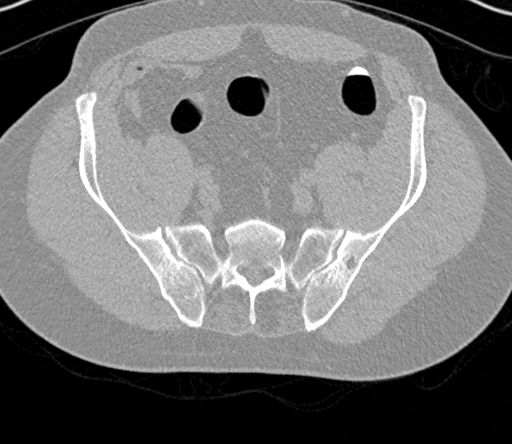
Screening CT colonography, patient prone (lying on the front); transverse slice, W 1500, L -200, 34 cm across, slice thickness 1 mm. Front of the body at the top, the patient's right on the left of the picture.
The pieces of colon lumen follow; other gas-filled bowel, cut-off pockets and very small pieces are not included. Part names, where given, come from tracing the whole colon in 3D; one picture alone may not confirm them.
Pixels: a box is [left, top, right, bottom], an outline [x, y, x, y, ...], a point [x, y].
Height: about 7 cm below the top of the iliac crests. The open lumen of the colon shows in 3 places.
Sigmoid colon, on the patient's right, at [171, 100, 200, 132]: 1.8 cm wide, gas-filled, no fluid. Sigmoid colon, near the midline, at [227, 77, 267, 115]: 2.3 cm wide, filled with gas. Sigmoid colon, on the patient's left, at [342, 67, 374, 114]: 2.1 cm wide, 10% of it is fluid, contrast-tagged, about 990 HU, up to 7 mm deep, fluid at [349, 67, 368, 76].